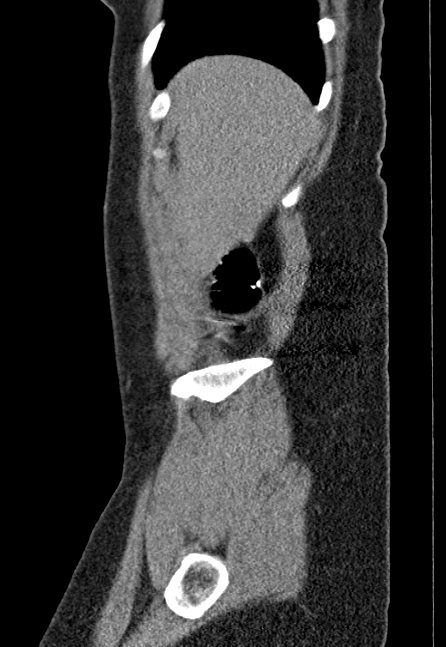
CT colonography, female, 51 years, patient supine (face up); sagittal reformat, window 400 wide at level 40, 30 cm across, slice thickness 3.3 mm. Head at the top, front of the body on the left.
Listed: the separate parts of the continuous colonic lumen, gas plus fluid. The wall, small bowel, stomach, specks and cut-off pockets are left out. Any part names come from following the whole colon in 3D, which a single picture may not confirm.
Boxes give (left top right bottom), outlines (x y x y ...) and points (x y), in pixels.
The plane lies 11 cm right of the midline. One piece of colon lumen.
1. Loop of colon: (217 252 255 307); 2.0 cm wide; gas-filled; some tagged residue lies along the wall.